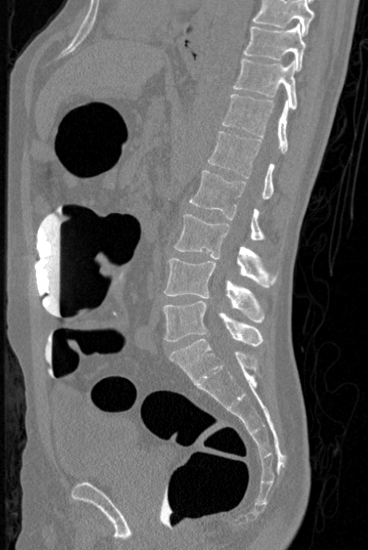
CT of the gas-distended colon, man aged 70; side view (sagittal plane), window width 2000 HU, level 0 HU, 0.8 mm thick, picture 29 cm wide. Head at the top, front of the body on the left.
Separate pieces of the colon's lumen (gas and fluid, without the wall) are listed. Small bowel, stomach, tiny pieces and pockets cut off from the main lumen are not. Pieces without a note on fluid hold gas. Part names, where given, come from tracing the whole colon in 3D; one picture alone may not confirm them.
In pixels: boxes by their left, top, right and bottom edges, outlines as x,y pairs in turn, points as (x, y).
Position: prone (lying on the front), as the fluid layers on the anterior side.
The plane lies in the midline. 7 separate pieces of colon lumen.
Colonic loop at (l=32, t=206, r=139, b=317): 4.9 cm wide, about 30% fluid, contrast-tagged, about 900 HU, up to 25 mm deep, fluid at (l=32, t=207, r=63, b=315). Colonic loop at outline (59,329,82,332,111,330,119,334,123,342,120,349,116,351,86,353,74,338,67,338,65,340,68,347,78,356,77,365,70,372,57,377,52,376,48,370,46,347,49,334): 2.2 cm wide, fluid fills about 10%, tagged (760 HU), up to 7 mm deep, fluid at (l=46, t=334, r=54, b=375). Colonic loop at (l=55, t=102, r=126, b=176): 5.0 cm wide. Colonic loop at (l=91, t=377, r=135, b=411): 2.7 cm wide. Colonic loop at outline (157,391,169,391,184,396,214,421,189,445,182,445,177,441,177,430,168,438,159,436,145,424,141,414,146,397): 3.4 cm wide. Colonic loop at (l=158, t=452, r=247, b=526): 4.5 cm wide, fluid fills about 5%, tagged (910 HU), up to 13 mm deep, fluid at (l=158, t=493, r=173, b=526). Colonic loop at outline (227,427,233,429,242,441,245,455,242,456,205,446,204,442,207,438,217,431): 1.9 cm wide.